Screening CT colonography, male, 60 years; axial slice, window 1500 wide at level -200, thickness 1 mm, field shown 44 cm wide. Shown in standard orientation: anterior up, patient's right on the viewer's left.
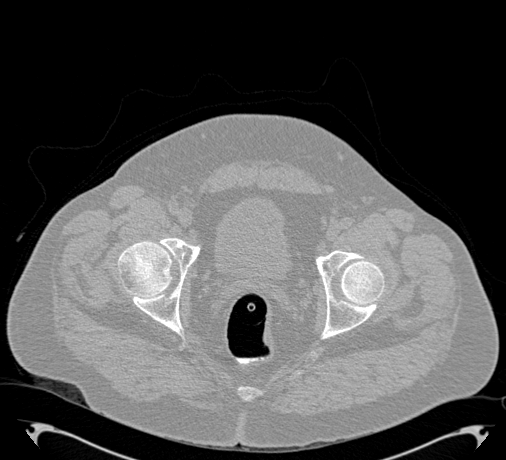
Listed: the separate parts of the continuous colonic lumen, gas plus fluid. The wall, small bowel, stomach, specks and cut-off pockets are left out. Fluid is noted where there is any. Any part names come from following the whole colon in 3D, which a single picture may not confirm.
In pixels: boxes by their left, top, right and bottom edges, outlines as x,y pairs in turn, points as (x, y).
Patient supine (lying on the back): fluid settles along the posterior wall.
Level: about 15 cm below the iliac crests. The open lumen of the colon shows in one place.
1. Rectum, near the midline: (l=228, t=295, r=268, b=363); 3.0 cm wide; 5% of it is fluid, tagged (470 HU), up to 7 mm deep, fluid at (l=236, t=356, r=264, b=363).
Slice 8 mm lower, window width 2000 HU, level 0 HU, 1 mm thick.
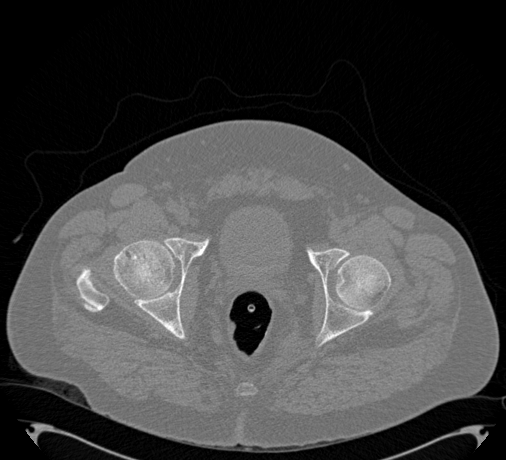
The open lumen of the colon shows in one place.
1. Rectum, near the midline: outline (247,292,261,295,271,311,262,338,249,354,239,348,234,337,237,324,230,316,237,297); 3.1 cm wide.
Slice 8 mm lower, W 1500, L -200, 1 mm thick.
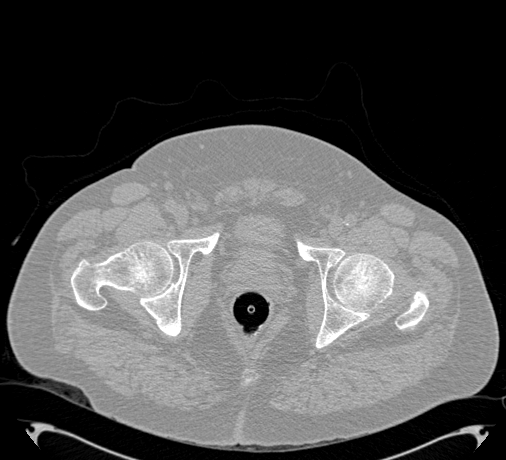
The open lumen of the colon shows in one place.
1. Rectum, near the midline: (l=234, t=293, r=268, b=331); 2.8 cm wide.